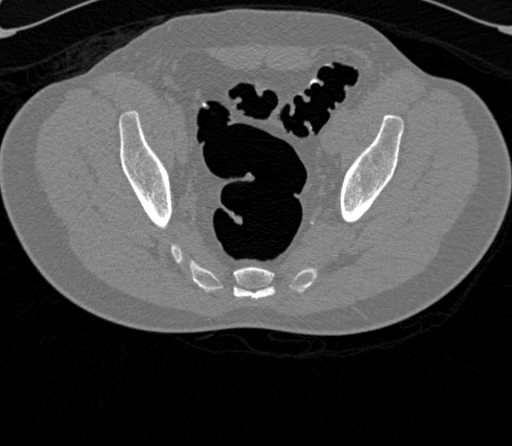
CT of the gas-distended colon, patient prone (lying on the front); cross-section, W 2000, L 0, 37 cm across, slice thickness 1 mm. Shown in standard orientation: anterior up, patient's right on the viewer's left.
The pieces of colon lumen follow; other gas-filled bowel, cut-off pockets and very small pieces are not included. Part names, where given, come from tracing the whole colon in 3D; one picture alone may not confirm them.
In pixels: boxes by their left, top, right and bottom edges, outlines as x,y pairs in turn, points as (x, y).
Height: about 10 cm below the iliac crests. Colon lumen: 3 pieces.
1. Rectum near the sigmoid colon, across the midline: outline (209,101,227,110,227,126,248,125,287,143,305,170,300,191,292,193,301,209,299,224,289,244,272,258,235,258,218,239,214,227,217,209,235,224,243,224,243,217,222,202,223,188,235,182,250,183,255,176,247,171,242,176,222,177,207,165,205,141,199,141,197,136,198,114,200,109,210,108); 4.2 cm wide; filled with gas.
2. Sigmoid colon, near the midline: outline (239,84,251,85,258,97,262,97,265,91,271,91,274,93,277,101,266,117,254,117,245,114,245,111,242,108,237,108,237,104,241,103,243,99,239,95,232,98,229,91); 1.6 cm wide; gas only.
3. Sigmoid colon, on the patient's left: outline (334,63,355,70,357,75,354,83,343,85,344,97,341,101,335,100,333,108,329,106,326,108,328,118,316,133,307,119,302,122,308,132,306,135,299,136,291,129,287,130,280,116,284,107,288,105,288,115,291,117,295,113,296,96,300,96,304,103,308,103,311,97,305,90,309,90,313,84,323,86,325,83,318,77,318,72,323,67,333,69); 1.6 cm wide; gas, with bright residue at its wall.